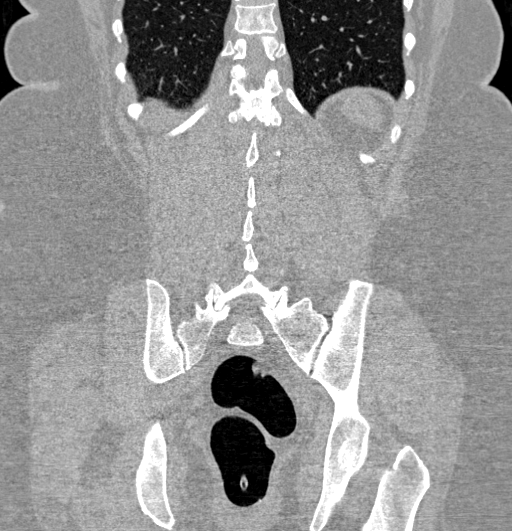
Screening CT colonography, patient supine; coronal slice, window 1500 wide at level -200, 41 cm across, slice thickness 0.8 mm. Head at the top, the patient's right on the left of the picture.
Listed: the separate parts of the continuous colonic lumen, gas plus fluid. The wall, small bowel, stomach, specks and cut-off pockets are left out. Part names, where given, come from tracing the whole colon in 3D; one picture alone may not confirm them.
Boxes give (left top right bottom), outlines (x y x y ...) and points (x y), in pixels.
The open lumen of the colon shows in 2 places.
1. Colonic loop, across the midline: outline (235 356 252 359 250 369 254 378 258 375 261 379 270 376 282 388 295 416 292 418 295 419 294 428 289 434 274 436 256 417 238 405 226 407 215 402 211 388 214 375 223 362); 3.4 cm wide; no fluid.
2. Rectum, near the midline: (211 418 273 505); 4.1 cm wide; gas-filled, no fluid.